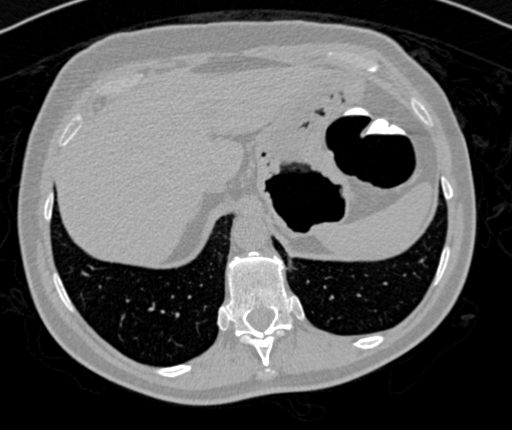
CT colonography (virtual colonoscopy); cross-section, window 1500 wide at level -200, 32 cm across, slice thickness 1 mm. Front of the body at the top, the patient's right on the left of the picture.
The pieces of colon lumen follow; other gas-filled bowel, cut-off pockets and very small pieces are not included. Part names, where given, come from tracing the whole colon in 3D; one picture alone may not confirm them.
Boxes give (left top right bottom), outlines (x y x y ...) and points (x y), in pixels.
The fluid lies against the front wall of the bowel, so the patient is prone (face down).
Level: about 15 cm above the top of the iliac crests. One piece of colon lumen.
| Part | Side | Place | Width | Content |
| --- | --- | --- | --- | --- |
| left colic (splenic) flexure | on the patient's left | (326 108 414 187) | 3.6 cm | 15% of it is fluid, contrast-tagged, about 1320 HU, up to 11 mm deep, fluid at (342 108 369 117) and (368 119 404 135) |
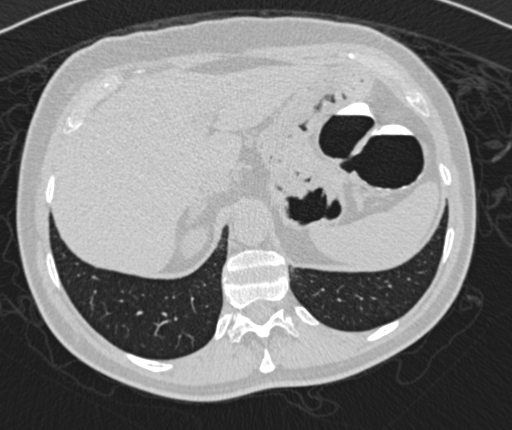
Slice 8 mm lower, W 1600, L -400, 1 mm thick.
The open lumen of the colon shows in 2 places.
| Part | Side | Place | Width | Content |
| --- | --- | --- | --- | --- |
| left colic (splenic) flexure | on the patient's left | outline (354 103 363 103 367 106 373 121 372 125 353 145 347 157 331 156 325 153 319 141 324 125 335 113) | 2.2 cm | about 20% fluid, tagged (1210 HU), up to 9 mm deep, fluid at (335 103 370 117) |
| left colic (splenic) flexure | on the patient's left | (341 125 422 187) | 3.7 cm | 10% of it is fluid, tagged (1340 HU), up to 7 mm deep, fluid at (373 125 411 135) |
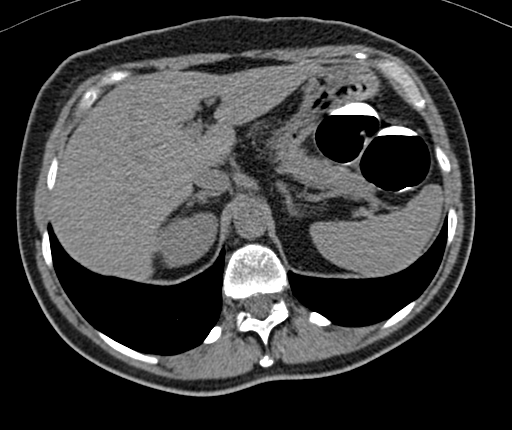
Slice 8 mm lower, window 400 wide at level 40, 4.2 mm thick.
2 separate pieces of colon lumen.
| Part | Side | Place | Width | Content |
| --- | --- | --- | --- | --- |
| left colic (splenic) flexure | on the patient's left | outline (355 103 365 104 374 111 376 128 371 131 365 125 361 127 355 134 356 140 361 143 357 154 347 161 341 161 321 149 317 141 317 132 330 113) | 2.4 cm | about 20% fluid, tagged (1100 HU), up to 10 mm deep, fluid at (329 103 376 118) |
| descending colon running into the left colic (splenic) flexure | on the patient's left | (362 127 427 189) | 3.6 cm | about 10% fluid, tagged bright, near 1410 HU, up to 6 mm deep, fluid at (379 127 416 136) |